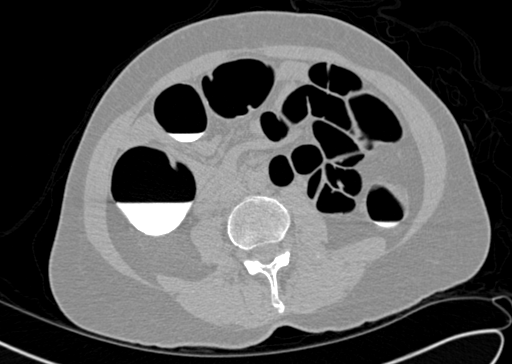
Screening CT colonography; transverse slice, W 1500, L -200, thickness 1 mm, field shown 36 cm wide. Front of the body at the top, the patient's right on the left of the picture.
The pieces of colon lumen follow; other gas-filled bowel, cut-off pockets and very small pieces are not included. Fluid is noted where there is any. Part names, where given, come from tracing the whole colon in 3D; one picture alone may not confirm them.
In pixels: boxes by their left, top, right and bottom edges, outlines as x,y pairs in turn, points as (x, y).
Patient supine: fluid settles along the back wall.
The slice lies about 3 cm above the top of the iliac crests. The open lumen of the colon shows in 5 places.
Ascending colon, on the patient's right, at (l=112, t=147, r=195, b=235): 4.8 cm wide, 35% of it is fluid, contrast-tagged, about 1030 HU, up to 25 mm deep, fluid at (l=117, t=200, r=191, b=235). Transverse colon, on the patient's right, at (l=154, t=84, r=206, b=132): 3.3 cm wide, gas, with bright residue at its wall. Transverse colon, near the midline, at (l=202, t=59, r=273, b=117): 3.2 cm wide. Transverse colon, on the patient's left, at outline (362,95,369,95,378,99,391,111,401,130,397,139,386,141,369,138,361,129,349,100): 2.4 cm wide. Descending colon, on the patient's left, at (l=367, t=188, r=402, b=226): 2.1 cm wide, fluid fills about 15%, tagged (570 HU), up to 5 mm deep, fluid at (l=374, t=220, r=397, b=226).
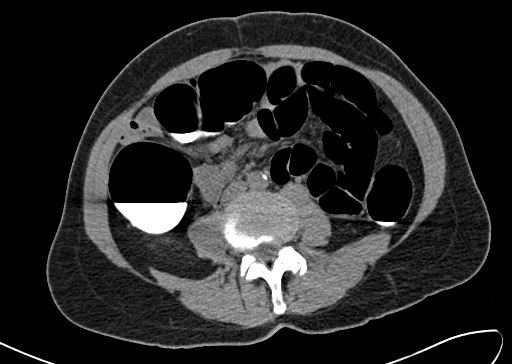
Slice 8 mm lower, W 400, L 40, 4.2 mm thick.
The open lumen of the colon shows in 4 places.
Ascending colon, on the patient's right, at (l=110, t=143, r=189, b=231): 5.2 cm wide, 30% of it is fluid, contrast-tagged, about 840 HU, up to 23 mm deep, fluid at (l=115, t=200, r=185, b=231). Transverse colon, on the patient's right, at (l=155, t=85, r=194, b=132): 2.4 cm wide, gas, with bright residue at its wall. Transverse colon, on the patient's right, at (l=199, t=62, r=263, b=130): 3.6 cm wide. Descending colon, on the patient's left, at (l=368, t=169, r=410, b=225): 2.6 cm wide, about 5% fluid, tagged (350 HU), up to 5 mm deep, fluid at (l=376, t=219, r=395, b=225).
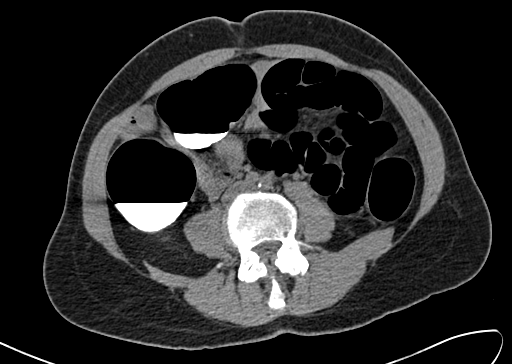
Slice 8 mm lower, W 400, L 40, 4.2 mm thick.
The open lumen of the colon shows in 3 places.
Ascending colon, on the patient's right, at (l=108, t=141, r=194, b=230): 5.5 cm wide, fluid fills about 25%, tagged (740 HU), up to 22 mm deep, fluid at (l=116, t=200, r=186, b=230). Transverse colon, on the patient's right, at (l=158, t=66, r=254, b=132): 3.8 cm wide, gas-filled; some tagged residue lies along the wall. Descending colon, on the patient's left, at (l=370, t=160, r=413, b=218): 2.8 cm wide.